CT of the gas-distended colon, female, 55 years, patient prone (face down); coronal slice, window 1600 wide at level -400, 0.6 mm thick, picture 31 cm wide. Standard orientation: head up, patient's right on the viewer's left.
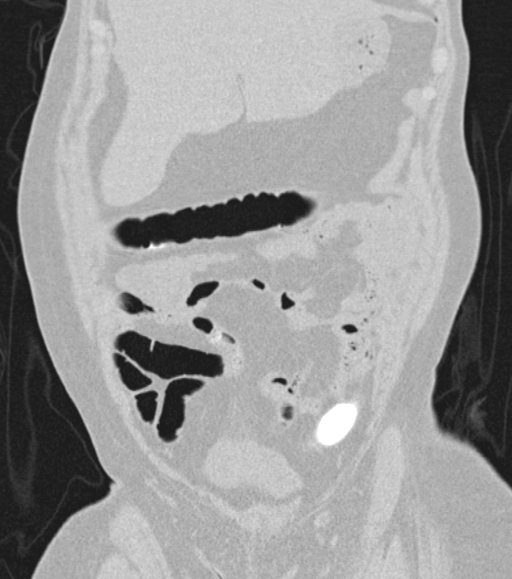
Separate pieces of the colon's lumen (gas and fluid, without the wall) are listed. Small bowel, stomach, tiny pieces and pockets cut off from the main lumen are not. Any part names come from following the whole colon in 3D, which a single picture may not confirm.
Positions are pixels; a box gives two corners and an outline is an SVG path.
2 separate pieces of colon lumen.
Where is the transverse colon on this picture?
On the patient's right, outline M261 193L277 198L295 193L310 208L290 224L278 222L263 229L192 237L184 242L172 239L168 245L157 248H150V242L145 247L125 245L117 233L127 219L143 222L188 207L194 211L202 206L225 205L234 198L241 202L248 194L256 198Z, 2.0 cm wide, a trace of fluid.
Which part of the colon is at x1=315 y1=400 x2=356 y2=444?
Sigmoid colon, 1.7 cm wide, filled with fluid, tagged bright, near 990 HU.